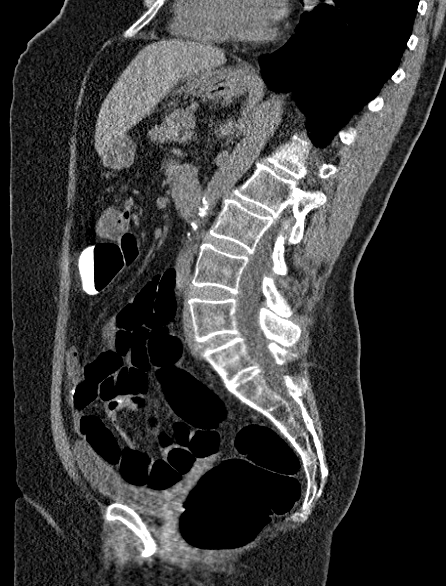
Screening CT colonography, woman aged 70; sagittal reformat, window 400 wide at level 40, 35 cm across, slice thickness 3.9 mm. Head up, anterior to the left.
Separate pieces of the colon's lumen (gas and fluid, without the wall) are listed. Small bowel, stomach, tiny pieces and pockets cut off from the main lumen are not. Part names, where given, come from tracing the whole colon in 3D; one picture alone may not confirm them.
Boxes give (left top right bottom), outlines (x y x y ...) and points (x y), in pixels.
Patient prone: fluid settles along the anterior wall.
The plane lies in the midline. Colon lumen: 5 pieces.
1. Loop of colon: (79 244 122 292); 3.0 cm wide; about 45% fluid, tagged (690 HU), up to 15 mm deep, fluid at (79 246 97 292).
2. Loop of colon: (149 332 180 364); 2.1 cm wide; gas-filled, no fluid.
3. Loop of colon: outline (168 368 187 374 215 397 221 406 222 413 216 425 198 426 178 413 164 389 164 381 159 376 159 371); 2.8 cm wide; gas only.
4. Rectum: (182 460 299 547); 5.8 cm wide; gas only.
5. Loop of colon: outline (251 426 267 429 289 449 297 463 294 471 284 472 265 466 250 458 249 452 243 453 239 450 236 444 239 433); 2.5 cm wide; gas-filled, no fluid.